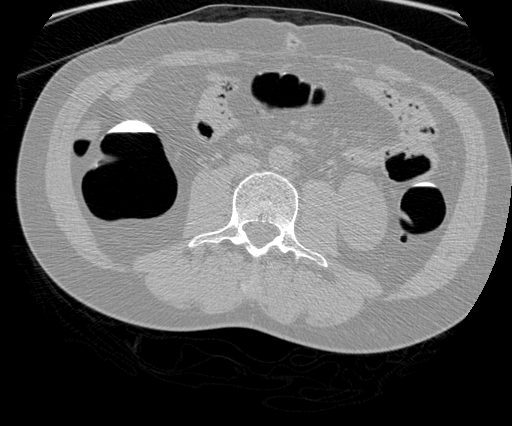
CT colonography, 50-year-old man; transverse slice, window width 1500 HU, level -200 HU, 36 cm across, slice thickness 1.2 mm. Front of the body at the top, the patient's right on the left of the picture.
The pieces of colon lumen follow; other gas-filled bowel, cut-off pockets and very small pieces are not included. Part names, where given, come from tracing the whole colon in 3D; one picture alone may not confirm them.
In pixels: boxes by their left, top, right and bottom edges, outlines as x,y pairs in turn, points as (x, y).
Position: prone (lying on the front), as the fluid layers on the front side.
Level: about 5 cm above the iliac crests. 4 separate pieces of colon lumen.
1. Colon, on the patient's right: (l=82, t=121, r=176, b=219); 4.7 cm wide; 5% of it is fluid, tagged bright, near 1480 HU, up to 10 mm deep, fluid at (l=109, t=121, r=153, b=134).
2. Colon, near the midline: (l=252, t=73, r=309, b=106); 2.0 cm wide; gas-filled, no fluid.
3. Colon, on the patient's left: (l=313, t=90, r=323, b=103); 0.7 cm wide; gas-filled, no fluid.
4. Colon, on the patient's left: (l=401, t=181, r=444, b=233); 2.6 cm wide; about 5% fluid, tagged (620 HU), up to 6 mm deep, fluid at (l=413, t=181, r=435, b=188).